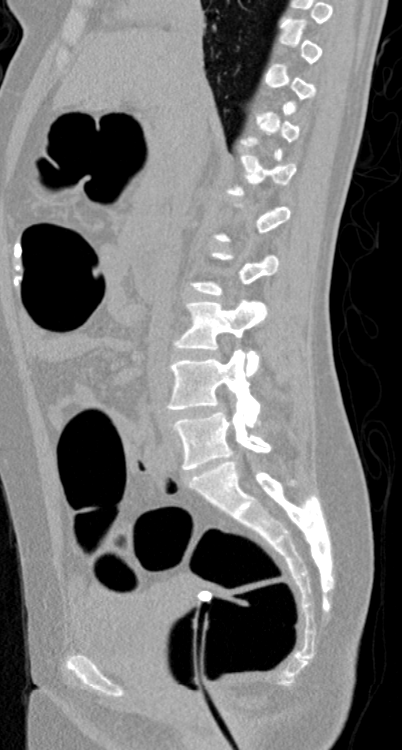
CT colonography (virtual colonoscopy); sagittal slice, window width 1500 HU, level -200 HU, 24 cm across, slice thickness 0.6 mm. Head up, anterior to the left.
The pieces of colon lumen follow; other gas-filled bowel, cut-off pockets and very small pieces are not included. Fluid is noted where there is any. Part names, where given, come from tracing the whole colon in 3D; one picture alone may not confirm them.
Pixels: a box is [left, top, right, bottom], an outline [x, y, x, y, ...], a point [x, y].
The fluid lies against the front wall of the bowel, so the patient is prone (face down).
The plane lies 2 cm right of the midline. Colon lumen: 9 pieces.
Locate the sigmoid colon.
[57, 410, 125, 551], 3.9 cm wide; [95, 555, 135, 591], 1.6 cm wide; [134, 507, 191, 570], 3.1 cm wide.
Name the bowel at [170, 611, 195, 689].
Rectum, 1.3 cm wide.
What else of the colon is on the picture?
Transverse colon, [14, 224, 104, 331], 4.4 cm wide, 5% of it is fluid, tagged (460 HU), up to 6 mm deep, fluid at [14, 239, 24, 295].
Hepatic flexure, [37, 113, 145, 203], 3.3 cm wide.
Upper rectum or lowest sigmoid colon, [190, 530, 279, 588], 3.0 cm wide.
Rectum, [197, 583, 296, 679], 3.8 cm wide.
Loop of colon, [208, 701, 235, 748], 0.3 cm wide.